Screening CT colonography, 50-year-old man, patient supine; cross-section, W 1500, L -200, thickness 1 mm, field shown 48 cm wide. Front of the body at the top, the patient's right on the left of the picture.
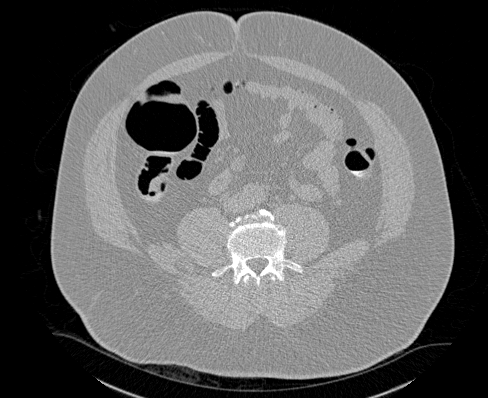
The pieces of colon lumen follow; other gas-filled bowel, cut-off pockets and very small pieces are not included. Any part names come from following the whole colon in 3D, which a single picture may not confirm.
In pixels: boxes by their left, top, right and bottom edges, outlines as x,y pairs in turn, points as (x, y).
The slice lies about 1 cm above the iliac crests. The open lumen of the colon shows in 5 places.
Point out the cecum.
On the patient's right, (l=126, t=101, r=195, b=150), 4.6 cm wide, gas, with bright residue at its wall; on the patient's right, (l=148, t=81, r=179, b=94), 1.0 cm wide, filled with gas.
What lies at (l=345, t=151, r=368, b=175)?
Descending colon, 1.8 cm wide, fluid fills about 15%, tagged (390 HU), up to 7 mm deep, fluid at (l=350, t=169, r=363, b=175).
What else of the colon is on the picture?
Transverse colon, near the midline, (l=224, t=82, r=231, b=92), 0.7 cm wide, no fluid.
Descending colon, on the patient's left, (l=346, t=139, r=355, b=145), 0.7 cm wide, gas only.